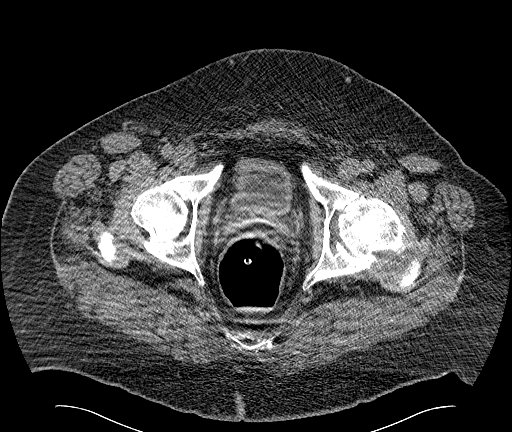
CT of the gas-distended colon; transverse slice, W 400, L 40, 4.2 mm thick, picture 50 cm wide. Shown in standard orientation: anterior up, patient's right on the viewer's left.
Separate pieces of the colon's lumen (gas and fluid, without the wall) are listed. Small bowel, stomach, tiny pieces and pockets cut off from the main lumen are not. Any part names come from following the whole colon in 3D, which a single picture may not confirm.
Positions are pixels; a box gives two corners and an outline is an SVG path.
The fluid lies against the posterior wall of the bowel, so the patient is supine (face up).
Level: about 16 cm below the iliac crests. The open lumen of the colon shows in one place.
| Part | Side | Place | Width | Content |
| --- | --- | --- | --- | --- |
| rectum | near the midline | x1=220 y1=246 x2=281 y2=316 | 5.4 cm | about 10% fluid, near 140 HU, up to 13 mm deep, fluid at x1=235 y1=304 x2=272 y2=316 |
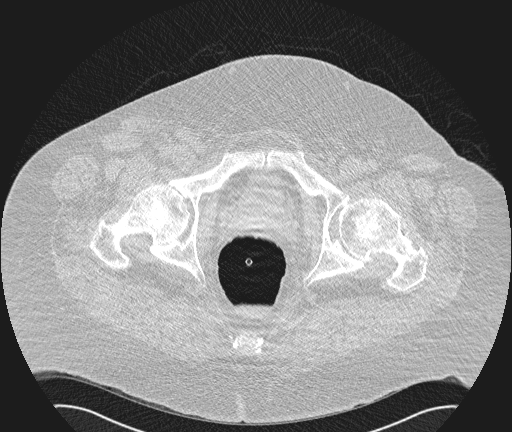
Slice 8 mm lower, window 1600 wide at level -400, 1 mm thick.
The open lumen of the colon shows in one place.
| Part | Side | Place | Width | Content |
| --- | --- | --- | --- | --- |
| rectum | across the midline | x1=218 y1=237 x2=285 y2=314 | 6.1 cm | fluid fills about 10%, not tagged, about 80 HU, up to 12 mm deep, fluid at x1=233 y1=303 x2=272 y2=314 |
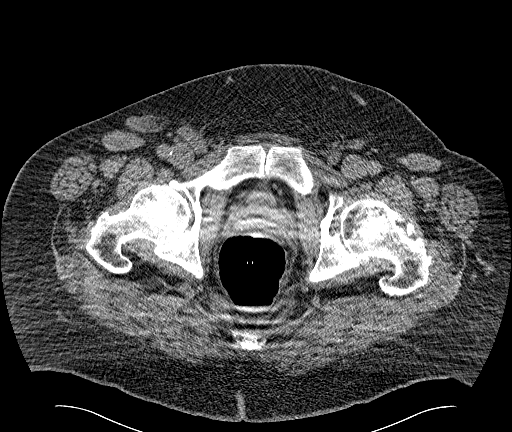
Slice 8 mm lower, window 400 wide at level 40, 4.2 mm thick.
The open lumen of the colon shows in one place.
| Part | Side | Place | Width | Content |
| --- | --- | --- | --- | --- |
| rectum | near the midline | x1=220 y1=238 x2=283 y2=311 | 5.7 cm | fluid fills about 5%, near 140 HU, up to 9 mm deep, fluid at x1=237 y1=303 x2=266 y2=311 |